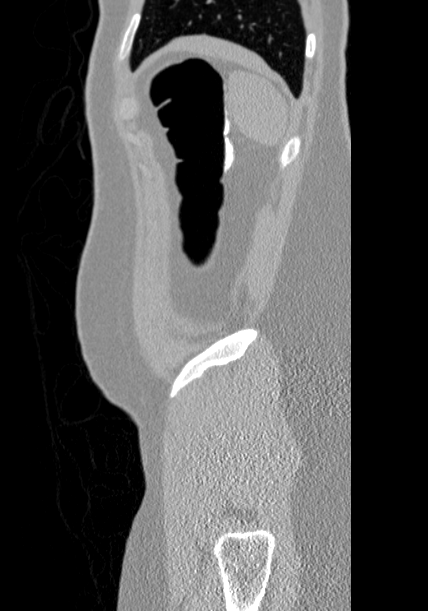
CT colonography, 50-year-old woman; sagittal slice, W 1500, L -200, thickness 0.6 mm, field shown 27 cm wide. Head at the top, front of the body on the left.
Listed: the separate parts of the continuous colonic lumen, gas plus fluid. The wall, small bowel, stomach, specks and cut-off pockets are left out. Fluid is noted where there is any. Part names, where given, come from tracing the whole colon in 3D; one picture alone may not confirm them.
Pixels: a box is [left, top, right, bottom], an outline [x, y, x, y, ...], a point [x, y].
Position: supine (face up), as the fluid layers on the back side.
The plane lies 12 cm left of the midline. One piece of colon lumen.
1. Descending colon running into the left colic (splenic) flexure: outline [189, 59, 205, 61, 221, 79, 222, 106, 226, 107, 228, 120, 226, 137, 233, 149, 231, 165, 218, 179, 222, 199, 216, 213, 214, 240, 198, 263, 183, 246, 183, 196, 176, 181, 177, 165, 183, 159, 177, 157, 167, 135, 169, 128, 158, 115, 172, 98, 155, 105, 150, 93, 153, 79, 161, 71]; 3.8 cm wide; fluid fills about 5%, contrast-tagged, about 660 HU, up to 8 mm deep, fluid at [222, 107, 233, 171].